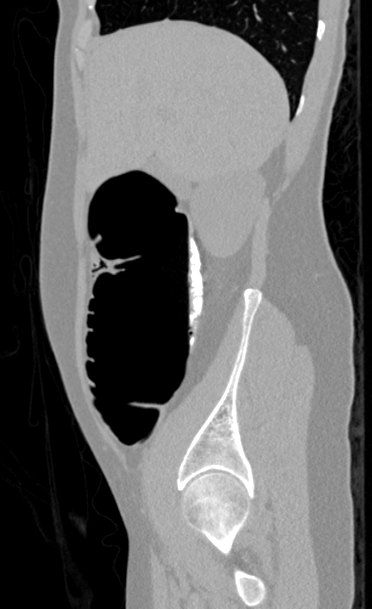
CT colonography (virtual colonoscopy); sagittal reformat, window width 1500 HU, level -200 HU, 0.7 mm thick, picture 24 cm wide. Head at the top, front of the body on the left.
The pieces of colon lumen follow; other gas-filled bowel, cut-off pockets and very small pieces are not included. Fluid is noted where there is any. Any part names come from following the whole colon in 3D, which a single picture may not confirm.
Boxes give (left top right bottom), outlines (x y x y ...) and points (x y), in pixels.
Position: supine, as the fluid layers on the back side.
The plane lies 7 cm right of the midline. Colon lumen: one piece.
1. Stretch from the right colic (hepatic) flexure to the cecum: (86 171 202 444); 6.3 cm wide; 5% of it is fluid, tagged bright, near 880 HU, up to 11 mm deep, fluid at (187 227 202 328) and (188 334 194 344).